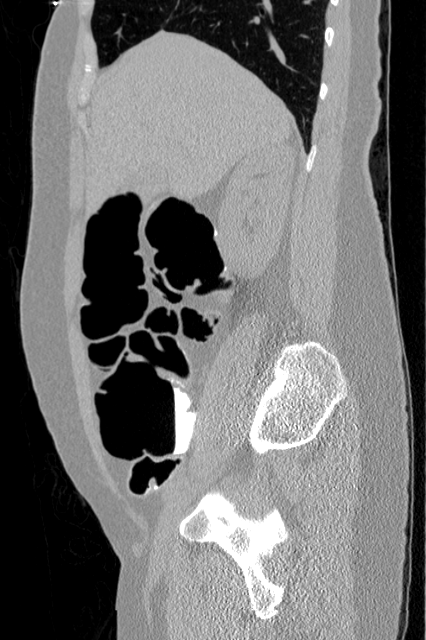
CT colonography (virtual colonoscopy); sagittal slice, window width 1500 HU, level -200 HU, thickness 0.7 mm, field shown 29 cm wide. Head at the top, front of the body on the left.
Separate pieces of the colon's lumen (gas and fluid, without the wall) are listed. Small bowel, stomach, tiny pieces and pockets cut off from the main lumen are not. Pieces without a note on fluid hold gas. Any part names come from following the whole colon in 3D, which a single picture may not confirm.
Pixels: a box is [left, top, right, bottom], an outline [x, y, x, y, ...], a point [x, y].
The fluid lies against the back wall of the bowel, so the patient is supine (lying on the back).
The plane lies 6 cm right of the midline. Colon lumen: 3 pieces.
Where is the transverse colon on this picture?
[81, 194, 147, 339], 3.6 cm wide.
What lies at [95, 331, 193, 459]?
Cecum, 5.1 cm wide, about 10% fluid, contrast-tagged, about 1060 HU, up to 15 mm deep, fluid at [172, 388, 193, 453].
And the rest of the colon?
Right colic (hepatic) flexure running into the ascending colon, [146, 197, 222, 293], 3.8 cm wide.